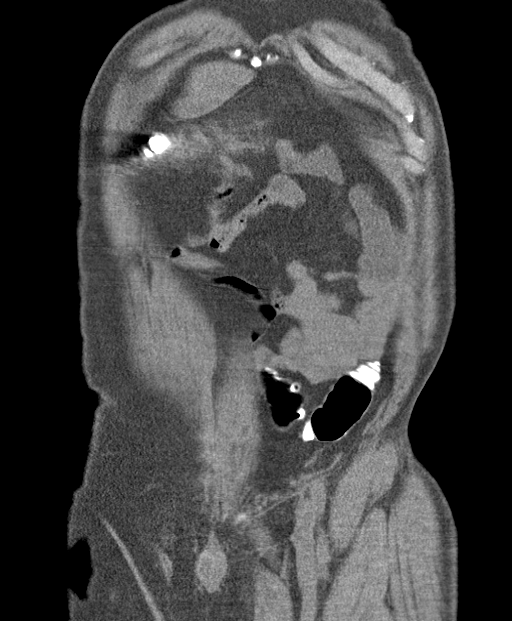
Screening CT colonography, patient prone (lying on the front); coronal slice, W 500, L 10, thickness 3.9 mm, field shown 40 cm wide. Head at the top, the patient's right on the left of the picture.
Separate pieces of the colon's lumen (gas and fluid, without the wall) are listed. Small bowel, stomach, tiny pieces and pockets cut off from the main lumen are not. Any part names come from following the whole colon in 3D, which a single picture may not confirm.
In pixels: boxes by their left, top, right and bottom edges, outlines as x,y pairs in turn, points as (x, y).
Colon lumen: 5 pieces.
1. Transverse colon, on the patient's right: (l=151, t=138, r=160, b=150); 0.7 cm wide; filled with fluid, tagged bright, near 1040 HU.
2. Sigmoid colon, on the patient's left: outline (277,378,284,379,287,382,287,386,294,390,293,394,298,399,297,408,301,413,300,416,299,415,297,417,283,419,277,414,277,410,272,405,274,399,277,396,276,391,278,385,274,381); 1.8 cm wide; both gas and fluid.
3. Sigmoid colon, on the patient's left: (l=304, t=425, r=314, b=439); 0.7 cm wide; fluid-filled, almost no gas, tagged (970 HU).
4. Sigmoid colon, on the patient's left: outline (345,377,364,388,368,392,369,400,359,416,341,435,332,439,319,439,312,420,313,415,319,409,325,408,330,394); 2.8 cm wide; gas, with bright residue at its wall.
5. Sigmoid colon, on the patient's left: (l=351, t=365, r=378, b=386); 1.5 cm wide; fluid-filled, almost no gas, tagged (1000 HU).